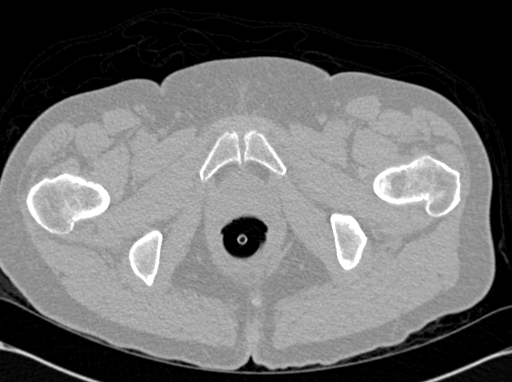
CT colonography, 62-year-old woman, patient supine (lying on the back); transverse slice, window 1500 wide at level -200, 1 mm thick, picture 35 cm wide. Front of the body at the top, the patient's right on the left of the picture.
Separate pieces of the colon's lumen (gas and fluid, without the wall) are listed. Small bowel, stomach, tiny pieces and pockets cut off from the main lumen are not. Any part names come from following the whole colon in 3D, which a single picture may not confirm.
In pixels: boxes by their left, top, right and bottom edges, outlines as x,y pairs in turn, points as (x, y).
Level: about 17 cm below the iliac crests. One piece of colon lumen.
Rectum, near the midline, at (l=222, t=218, r=266, b=256): 2.4 cm wide, gas only.